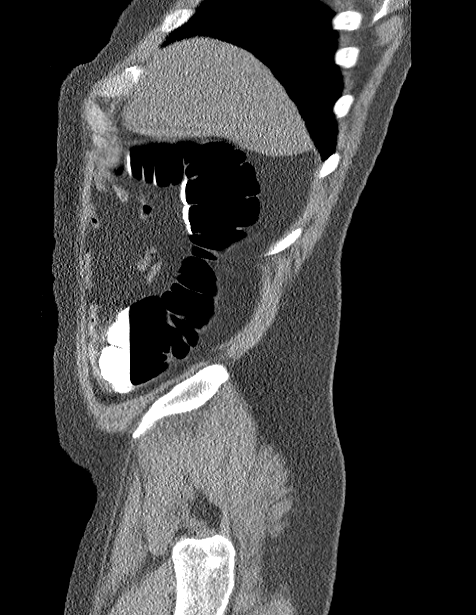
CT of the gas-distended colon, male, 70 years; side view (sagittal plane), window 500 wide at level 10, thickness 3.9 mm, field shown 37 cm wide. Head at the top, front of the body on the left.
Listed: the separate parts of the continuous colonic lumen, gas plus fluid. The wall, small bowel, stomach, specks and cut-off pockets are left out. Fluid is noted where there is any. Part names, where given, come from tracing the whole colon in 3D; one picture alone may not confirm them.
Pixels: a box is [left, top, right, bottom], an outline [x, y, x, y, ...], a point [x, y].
Position: prone, as the fluid layers on the anterior side.
The plane lies 13 cm right of the midline. The open lumen of the colon shows in 5 places.
Ascending colon running into the cecum at outline [150, 297, 159, 299, 162, 320, 179, 334, 187, 351, 177, 356, 171, 343, 166, 351, 160, 352, 165, 358, 157, 362, 165, 366, 156, 374, 131, 385, 115, 385, 101, 374, 102, 351, 111, 344, 108, 331, 122, 311]: 4.2 cm wide, about 40% fluid, tagged (920 HU), up to 26 mm deep, fluid at [100, 307, 132, 385]. Right colic (hepatic) flexure running into the ascending colon at outline [211, 143, 228, 145, 230, 152, 243, 153, 244, 159, 237, 166, 249, 165, 257, 184, 255, 193, 243, 195, 246, 201, 253, 197, 257, 201, 254, 220, 235, 225, 233, 228, 240, 235, 217, 248, 194, 242, 191, 236, 204, 233, 199, 229, 189, 231, 183, 218, 185, 206, 202, 204, 183, 203, 181, 199, 182, 183, 200, 176, 199, 172, 187, 175, 192, 161, 186, 161, 184, 152, 178, 181, 158, 183, 154, 156, 150, 179, 146, 178, 141, 156, 140, 174, 132, 167, 134, 152, 137, 155, 142, 149, 181, 144, 202, 147]: 3.8 cm wide, 5% of it is fluid, contrast-tagged, about 920 HU, up to 8 mm deep, fluid at [181, 181, 188, 203] and [183, 206, 192, 230]. Ascending colon at outline [175, 284, 186, 291, 206, 297, 211, 302, 204, 320, 192, 326, 192, 331, 195, 334, 192, 344, 172, 317, 182, 323, 188, 323, 190, 320, 189, 317, 183, 312, 170, 310, 164, 302, 163, 296, 166, 293, 178, 294, 172, 289]: 1.9 cm wide. Ascending colon at [179, 258, 214, 294]: 1.5 cm wide. Ascending colon at [194, 248, 212, 257]: 0.5 cm wide.